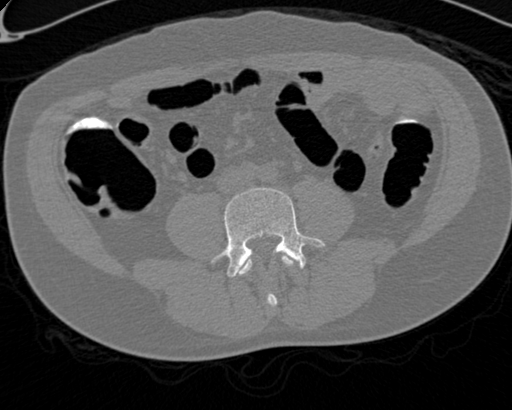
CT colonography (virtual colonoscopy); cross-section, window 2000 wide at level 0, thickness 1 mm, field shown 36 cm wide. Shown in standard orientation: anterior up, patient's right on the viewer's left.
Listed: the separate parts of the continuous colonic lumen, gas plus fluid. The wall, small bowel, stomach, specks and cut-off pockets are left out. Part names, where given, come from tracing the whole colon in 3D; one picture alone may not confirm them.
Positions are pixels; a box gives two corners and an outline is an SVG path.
The fluid lies against the front wall of the bowel, so the patient is prone (face down).
Height: about 1 cm above the top of the iliac crests. The open lumen of the colon shows in 2 places.
| Part | Side | Place | Width | Content |
| --- | --- | --- | --- | --- |
| cecum | on the patient's right | outline M85 118L109 124L114 136L152 176L153 196L141 208H121L104 183L96 189L99 198L92 204H85L72 188L70 181L81 188L83 184L65 163L71 137L68 131Z | 3.7 cm | about 10% fluid, contrast-tagged, about 1140 HU, up to 13 mm deep, fluid at x1=68 y1=118 x2=111 y2=135 |
| descending colon | on the patient's left | outline M401 118L415 119L420 126L427 129L432 147L426 154L427 161L422 162L425 168L418 176V184L409 189L410 195L402 204L395 206L387 202L383 183L389 161L397 151L392 140V131Z | 2.4 cm | 5% of it is fluid, tagged (460 HU), up to 6 mm deep, fluid at x1=396 y1=118 x2=418 y2=125 |